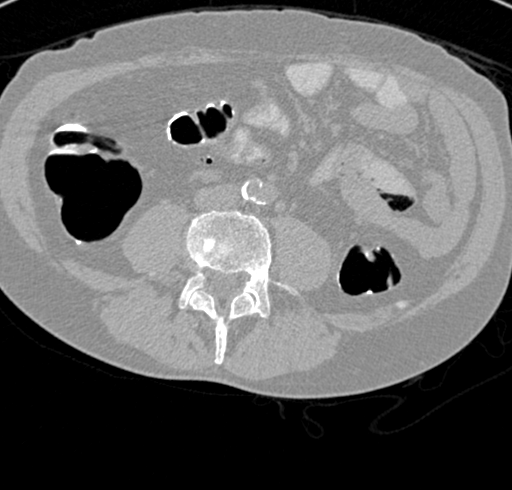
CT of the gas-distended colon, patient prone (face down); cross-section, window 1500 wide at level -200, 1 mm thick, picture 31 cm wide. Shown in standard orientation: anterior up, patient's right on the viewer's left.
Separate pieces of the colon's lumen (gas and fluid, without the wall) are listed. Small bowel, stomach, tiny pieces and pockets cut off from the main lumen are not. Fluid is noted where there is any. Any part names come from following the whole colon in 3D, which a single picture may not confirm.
Pixels: a box is [left, top, right, bottom], an outline [x, y, x, y, ...], a point [x, y].
The slice lies at the iliac crests. The open lumen of the colon shows in 5 places.
| Part | Side | Place | Width | Content |
| --- | --- | --- | --- | --- |
| ascending colon | on the patient's right | [45, 149, 141, 240] | 4.0 cm | under 5% fluid, contrast-tagged, about 620 HU, up to 4 mm deep, fluid at [51, 149, 71, 155] |
| ascending colon | on the patient's right | [54, 132, 86, 144] | 0.7 cm | gas, with bright residue at its wall |
| transverse colon | near the midline | [169, 112, 201, 143] | 1.5 cm | fluid fills about 15%, tagged bright, near 1480 HU, fluid at [169, 112, 187, 124] |
| transverse colon | near the midline | [198, 108, 225, 136] | 1.3 cm | gas |
| descending colon | on the patient's left | [340, 247, 399, 294] | 2.0 cm | gas-filled; some tagged residue lies along the wall |